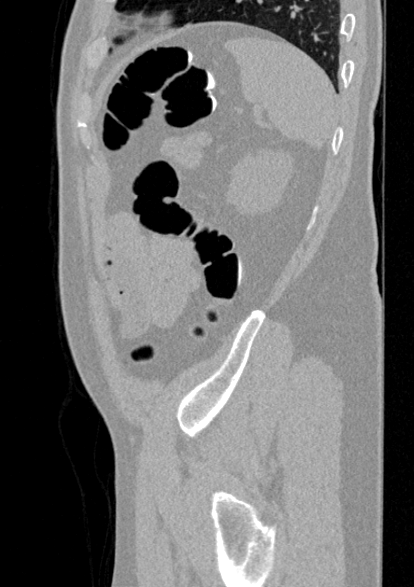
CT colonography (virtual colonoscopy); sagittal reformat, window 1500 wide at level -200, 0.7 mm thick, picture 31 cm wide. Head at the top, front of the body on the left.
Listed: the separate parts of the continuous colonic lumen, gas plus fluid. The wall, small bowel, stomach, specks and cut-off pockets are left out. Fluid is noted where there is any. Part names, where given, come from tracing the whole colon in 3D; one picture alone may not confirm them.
In pixels: boxes by their left, top, right and bottom edges, outlines as x,y pairs in turn, points as (x, y).
Patient supine (face up): fluid settles along the posterior wall.
The plane lies 11 cm left of the midline. The open lumen of the colon shows in 6 places.
1. Transverse colon near the splenic flexure: (l=103, t=114, r=128, b=149); 1.6 cm wide.
2. Splenic flexure running into the transverse colon: outline (158,47,182,48,186,53,186,66,167,77,155,91,142,92,152,101,148,114,137,127,129,128,108,108,109,97,113,87,122,83,121,76,128,78,125,72,128,66,144,53,157,51); 2.6 cm wide; gas, with bright residue at its wall.
3. Junction of the sigmoid and descending colon: (l=132, t=347, r=151, b=359); 0.7 cm wide.
4. Descending colon: outline (158,162,164,162,171,167,177,180,175,195,163,196,161,201,166,205,174,202,188,213,191,219,178,234,154,231,141,222,141,215,134,210,134,202,138,198,133,189,134,183,146,167); 2.6 cm wide.
5. Descending colon near the splenic flexure: (l=162, t=67, r=216, b=126); 3.2 cm wide; about 10% fluid, tagged (680 HU), fluid at (l=203, t=71, r=216, b=110).
6. Descending colon: outline (204,230,208,234,215,230,218,237,225,236,231,242,231,247,221,255,224,257,233,253,241,262,240,282,235,285,230,297,215,296,207,287,204,271,212,262,201,261,194,240,196,235); 2.4 cm wide; fluid fills about 5%, tagged bright, near 420 HU, up to 4 mm deep, fluid at (l=237, t=261, r=241, b=283).